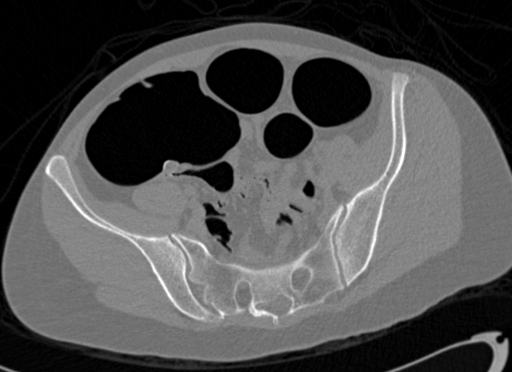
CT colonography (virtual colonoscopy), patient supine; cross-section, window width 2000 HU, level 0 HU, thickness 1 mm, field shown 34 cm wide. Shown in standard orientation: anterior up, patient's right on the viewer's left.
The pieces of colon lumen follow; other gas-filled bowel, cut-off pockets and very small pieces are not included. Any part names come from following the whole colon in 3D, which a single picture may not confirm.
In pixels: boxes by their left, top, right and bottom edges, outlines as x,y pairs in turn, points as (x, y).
The slice lies about 7 cm below the top of the iliac crests. 4 separate pieces of colon lumen.
| Part | Side | Place | Width | Content |
| --- | --- | --- | --- | --- |
| cecum near the ascending colon | on the patient's right | (l=86, t=71, r=239, b=184) | 5.2 cm | gas only |
| transverse colon | near the midline | (l=206, t=49, r=282, b=113) | 4.1 cm | gas only |
| sigmoid colon | near the midline | (l=264, t=114, r=312, b=157) | 2.8 cm | filled with gas |
| transverse colon | on the patient's left | (l=292, t=58, r=370, b=126) | 4.3 cm | filled with gas |